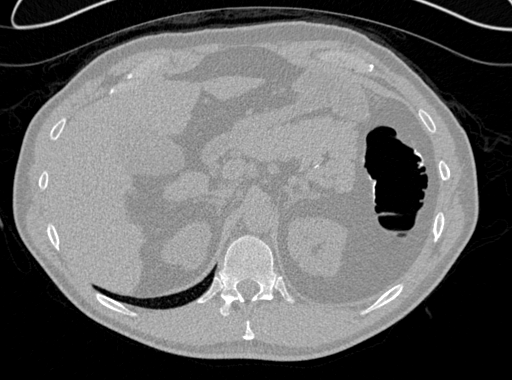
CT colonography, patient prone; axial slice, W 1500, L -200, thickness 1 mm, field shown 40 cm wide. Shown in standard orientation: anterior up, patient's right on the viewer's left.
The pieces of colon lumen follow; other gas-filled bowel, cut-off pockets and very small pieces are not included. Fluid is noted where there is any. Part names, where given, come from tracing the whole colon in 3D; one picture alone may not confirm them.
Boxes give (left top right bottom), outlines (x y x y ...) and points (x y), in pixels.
Height: about 19 cm above the top of the iliac crests. Colon lumen: one piece.
1. Left colic (splenic) flexure, on the patient's left: (365 127 427 229); 3.6 cm wide; gas-filled; some tagged residue lies along the wall.